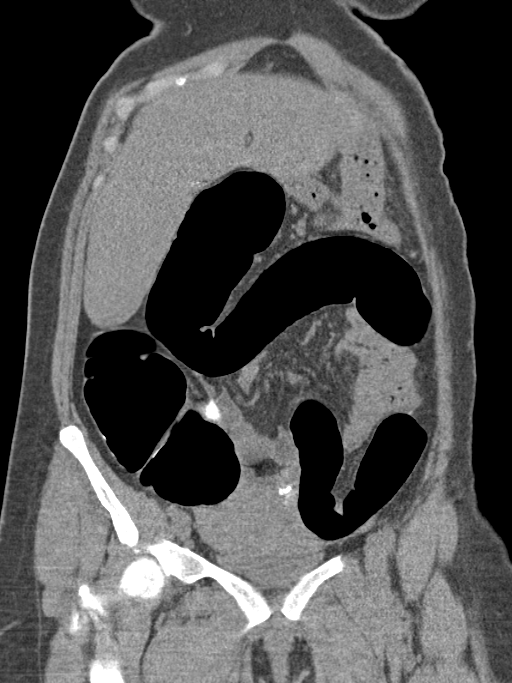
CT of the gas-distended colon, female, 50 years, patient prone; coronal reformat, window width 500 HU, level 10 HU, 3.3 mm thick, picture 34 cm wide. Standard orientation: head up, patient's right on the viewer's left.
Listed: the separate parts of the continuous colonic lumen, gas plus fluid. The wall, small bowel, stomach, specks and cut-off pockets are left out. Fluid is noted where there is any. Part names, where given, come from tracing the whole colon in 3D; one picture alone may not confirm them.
Boxes give (left top right bottom), outlines (x y x y ...) and points (x y), in pixels.
The open lumen of the colon shows in 4 places.
1. Ascending colon, on the patient's right: outline (116 332 141 334 149 339 151 348 138 351 138 360 146 363 155 355 162 357 180 371 185 386 181 404 135 470 121 463 112 450 85 392 87 383 97 376 86 372 87 362 97 356 96 352 89 354 90 347 97 339); 5.4 cm wide.
2. Cecum, on the patient's right: (142 413 238 503); 4.9 cm wide.
3. Transverse colon near the right colic (hepatic) flexure, across the midline: outline (241 173 265 175 280 188 282 216 267 245 250 253 249 265 229 290 215 318 197 328 200 333 209 331 215 339 218 327 263 274 286 255 309 243 346 237 387 249 411 268 428 306 419 337 412 342 396 342 364 317 357 305 358 297 353 295 349 301 322 303 293 319 230 372 204 373 178 357 149 324 151 292 197 198); 5.0 cm wide.
4. Sigmoid colon near the descending colon, on the patient's left: outline (309 403 330 413 339 437 341 462 327 493 333 501 331 511 341 519 346 518 347 498 352 492 358 493 358 473 380 425 391 417 407 416 424 435 414 464 388 499 336 537 323 537 311 529 299 505 303 467 291 425 300 407); 3.2 cm wide.